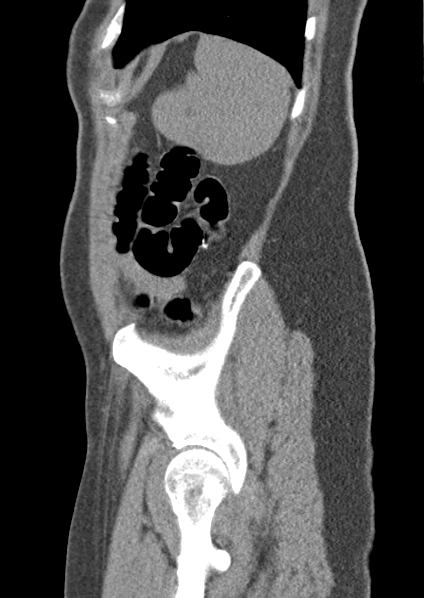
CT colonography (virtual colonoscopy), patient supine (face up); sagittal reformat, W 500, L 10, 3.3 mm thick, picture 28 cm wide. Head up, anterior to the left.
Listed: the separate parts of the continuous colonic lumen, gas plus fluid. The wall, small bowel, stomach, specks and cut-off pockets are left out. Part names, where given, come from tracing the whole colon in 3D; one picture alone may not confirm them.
Positions are pixels; a box gives two corners and an outline is an SVG path.
The plane lies 9 cm left of the midline. 5 separate pieces of colon lumen.
1. Transverse colon: outline M137 163L142 164L139 167L145 171V174L144 180L136 181L135 184L144 188V192L139 199L138 206L131 211L133 215V229L122 249L120 248V239L115 229V225L121 221L117 211L128 174Z; 1.3 cm wide; filled with gas.
2. Descending colon near the sigmoid colon: outline M185 222L190 224L192 222L200 232V241L196 244L188 263L170 275L158 274L146 268L135 252L143 231H148L150 236L164 233L165 251L172 255L175 253L173 231L182 229Z; 1.9 cm wide; gas only.
3. Descending colon: outline M176 150L189 151H183L182 155L185 158L197 160L196 173L187 177L189 187L180 200L166 199L165 201L175 208L173 218L167 223L155 225L145 220V208L150 198L158 196L152 187L159 183L158 174L166 170L162 164L163 159Z; 1.9 cm wide; no fluid.
4. Sigmoid colon: x1=169 y1=303 x2=187 y2=317; 0.9 cm wide; gas only.
5. Sigmoid-descending junction: outline M207 180H213L217 182L224 193L226 214L224 217L215 220L205 218L203 214V210L212 202V198L207 193H205L200 198V200H197L196 198V192L198 188L204 181Z; 1.1 cm wide; no fluid.